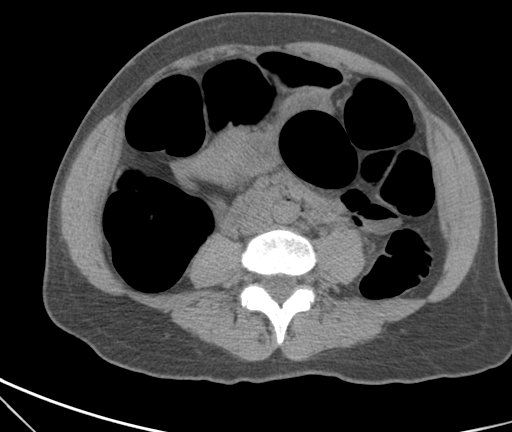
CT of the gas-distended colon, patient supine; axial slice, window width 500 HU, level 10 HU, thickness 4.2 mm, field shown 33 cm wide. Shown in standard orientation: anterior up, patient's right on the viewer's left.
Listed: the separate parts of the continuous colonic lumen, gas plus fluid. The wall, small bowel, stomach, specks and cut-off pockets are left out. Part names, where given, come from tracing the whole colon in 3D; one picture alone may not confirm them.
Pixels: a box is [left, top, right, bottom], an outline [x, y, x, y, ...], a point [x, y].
Height: about 2 cm above the iliac crests. 8 separate pieces of colon lumen.
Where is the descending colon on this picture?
On the patient's left, outline [396, 232, 415, 234, 420, 243, 421, 253, 427, 256, 427, 260, 421, 260, 421, 265, 427, 271, 424, 274, 416, 270, 413, 273, 416, 282, 397, 293, 368, 296, 361, 286, 379, 259, 382, 257, 394, 262, 398, 260, 396, 254, 387, 249], 2.2 cm wide, gas only.
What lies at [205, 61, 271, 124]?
Transverse colon, 3.6 cm wide, filled with gas.
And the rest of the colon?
Ascending colon near the hepatic flexure, on the patient's right, [105, 182, 211, 290], 4.2 cm wide, gas-filled, no fluid.
Transverse colon, on the patient's right, [127, 83, 203, 154], 3.4 cm wide, no fluid.
Sigmoid colon, on the patient's left, [281, 112, 354, 185], 4.1 cm wide, gas only.
Transverse colon, on the patient's left, [345, 82, 411, 148], 3.3 cm wide, gas-filled, no fluid.
Sigmoid colon, on the patient's left, [366, 156, 383, 173], 0.9 cm wide, no fluid.
Sigmoid colon, on the patient's left, [385, 152, 432, 211], 2.5 cm wide, no fluid.